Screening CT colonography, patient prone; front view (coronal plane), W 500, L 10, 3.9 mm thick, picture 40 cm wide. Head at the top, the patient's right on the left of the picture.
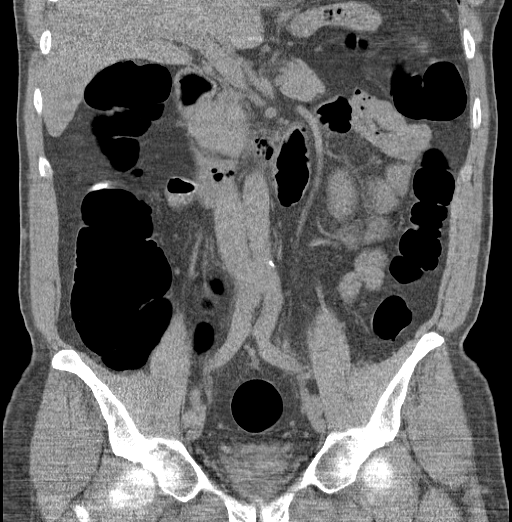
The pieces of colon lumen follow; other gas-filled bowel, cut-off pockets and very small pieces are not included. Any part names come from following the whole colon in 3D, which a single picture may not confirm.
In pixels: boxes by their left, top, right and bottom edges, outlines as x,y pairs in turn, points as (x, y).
Colon lumen: 9 pieces.
1. Ascending colon near the cecum, on the patient's right: (l=71, t=190, r=170, b=368); 6.1 cm wide; no fluid.
2. Hepatic flexure, on the patient's right: (l=86, t=61, r=170, b=107); 3.0 cm wide; filled with gas.
3. Transverse colon running into the hepatic flexure, on the patient's right: outline (156,105,161,106,160,113,157,117,150,119,142,116,136,116,132,118,133,120,148,122,143,131,138,134,116,133,109,135,102,130,103,128,101,126,106,125,108,121,114,118,127,116,131,113,142,110,143,108); 1.4 cm wide; gas only.
4. Transverse colon, on the patient's right: (l=104, t=138, r=136, b=168); 1.9 cm wide; gas-filled, no fluid.
5. Sigmoid colon, on the patient's right: (l=199, t=328, r=210, b=347); 0.7 cm wide; no fluid.
6. Upper rectum or lowest sigmoid colon, near the midline: (l=232, t=381, r=280, b=431); 3.6 cm wide; filled with gas.
7. Sigmoid-descending junction, on the patient's left: (l=374, t=297, r=409, b=338); 2.4 cm wide; filled with gas.
8. Descending colon, on the patient's left: outline (431,151,439,155,444,170,453,181,447,204,435,203,444,209,444,216,436,228,439,253,433,267,419,265,417,275,400,281,391,272,391,267,396,258,406,258,400,249,404,234,409,230,419,232,425,227,412,220,414,206,421,203,414,181,416,173,429,166,425,161); 2.8 cm wide; gas-filled, no fluid.
9. Transverse colon near the left colic (splenic) flexure, on the patient's left: (l=394, t=63, r=465, b=119); 3.3 cm wide; gas-filled, no fluid.